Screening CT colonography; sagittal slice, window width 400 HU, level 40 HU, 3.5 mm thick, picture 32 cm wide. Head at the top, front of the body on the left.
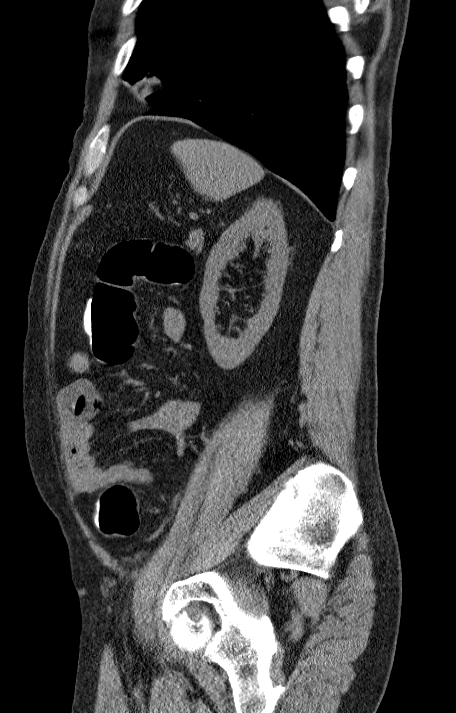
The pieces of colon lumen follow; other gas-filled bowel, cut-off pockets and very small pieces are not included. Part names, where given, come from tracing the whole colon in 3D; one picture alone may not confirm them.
Pixels: a box is [left, top, right, bottom], an outline [x, y, x, y, ...], a point [x, y].
Patient prone (lying on the front): fluid settles along the front wall.
The plane lies 8 cm left of the midline. Colon lumen: 3 pieces.
| Part | Place | Width | Content |
| --- | --- | --- | --- |
| transverse colon near the left colic (splenic) flexure | [85, 284, 136, 361] | 3.3 cm | about 10% fluid, tagged bright, near 830 HU, up to 6 mm deep, fluid at [85, 298, 92, 340] |
| sigmoid colon | [95, 487, 137, 533] | 2.5 cm | fluid fills about 5%, contrast-tagged, about 300 HU, up to 5 mm deep, fluid at [95, 505, 101, 525] |
| left colic (splenic) flexure | [98, 241, 192, 284] | 2.2 cm | no fluid |